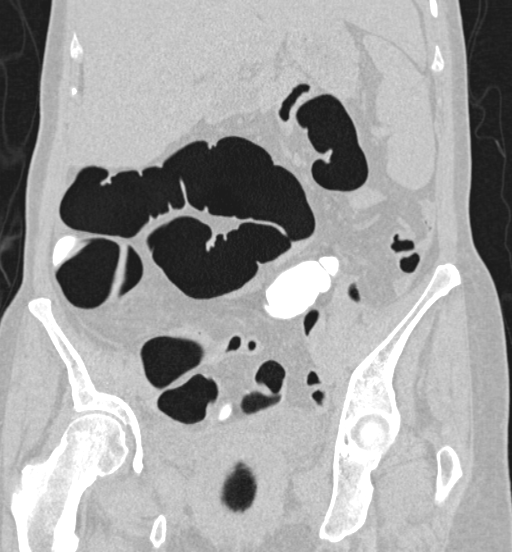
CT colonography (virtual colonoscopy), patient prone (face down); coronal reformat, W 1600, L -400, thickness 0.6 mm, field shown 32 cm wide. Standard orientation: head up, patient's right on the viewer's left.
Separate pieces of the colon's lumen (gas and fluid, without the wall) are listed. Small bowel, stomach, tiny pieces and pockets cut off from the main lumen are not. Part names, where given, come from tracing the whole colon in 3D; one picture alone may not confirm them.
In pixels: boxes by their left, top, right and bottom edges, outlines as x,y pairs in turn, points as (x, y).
The open lumen of the colon shows in 10 places.
Colon, on the patient's right, at (l=56, t=239, r=118, b=308): 3.1 cm wide, no fluid. Colon, on the patient's right, at outline (226,137,261,147,273,165,292,174,314,223,308,236,291,238,274,258,256,260,253,276,237,288,210,297,186,294,155,262,148,238,178,218,207,225,207,252,219,234,226,241,244,223,269,225,285,237,287,232,268,219,196,208,181,177,180,208,168,201,165,212,149,214,132,236,79,230,61,217,61,202,83,169,106,170,99,182,105,186,118,173,142,177,145,169,162,168,191,143,205,142,210,150): 4.7 cm wide, filled with gas. Colon, on the patient's right, at outline (129,247,132,248,132,250,135,252,140,260,141,274,138,281,122,294,122,287,126,281): 1.0 cm wide, filled with gas. Colon, on the patient's right, at (l=142, t=337, r=200, b=387): 2.6 cm wide, gas-filled, no fluid. Colon, on the patient's right, at outline (198,374,211,380,216,388,216,395,214,399,206,403,201,419,195,422,182,422,159,408,158,400,164,392,183,386): 2.2 cm wide, no fluid. Rectum, near the midline, at (l=225, t=470, r=254, b=507): 1.7 cm wide, gas-filled, no fluid. Colon, near the midline, at (l=243, t=394, r=276, b=411): 0.9 cm wide, no fluid. Colon, near the midline, at (l=256, t=361, r=284, b=392): 1.4 cm wide, gas only. Colon, on the patient's left, at outline (325,257,332,257,337,261,336,272,330,275,327,290,318,291,312,303,293,317,278,318,267,312,267,289,280,274,306,261,317,263): 2.6 cm wide, fluid-filled, almost no gas, tagged bright, near 1030 HU. Colon, on the patient's left, at outline (322,95,333,97,342,106,364,156,366,177,354,189,327,189,313,176,315,161,329,164,333,150,315,148,308,135,309,129,301,125,297,113,306,102): 2.6 cm wide, filled with gas.